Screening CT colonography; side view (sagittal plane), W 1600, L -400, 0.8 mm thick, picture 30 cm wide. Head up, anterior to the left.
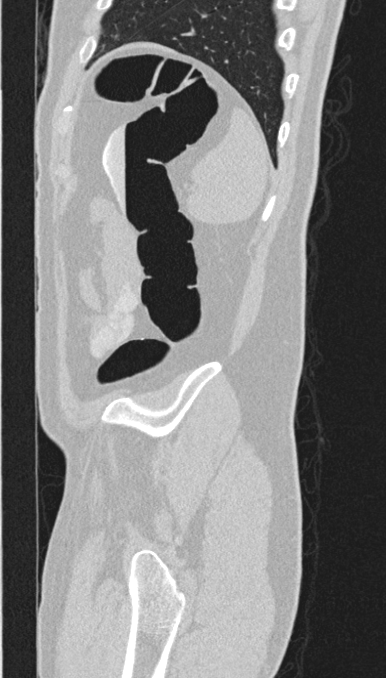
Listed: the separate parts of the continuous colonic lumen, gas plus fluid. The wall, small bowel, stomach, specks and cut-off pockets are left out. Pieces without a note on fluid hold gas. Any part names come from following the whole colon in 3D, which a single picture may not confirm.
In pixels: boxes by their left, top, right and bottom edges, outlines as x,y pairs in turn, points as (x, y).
Position: prone (face down), as the fluid layers on the front side.
The plane lies 12 cm left of the midline. 4 separate pieces of colon lumen.
1. Left colic (splenic) flexure: (l=95, t=55, r=162, b=101); 3.4 cm wide.
2. Junction of the sigmoid and descending colon: outline (147,339,160,341,168,346,158,362,129,376,111,381,101,382,99,380,100,367,120,346,129,341); 2.5 cm wide.
3. Descending colon: outline (199,78,213,90,217,103,201,135,187,142,184,150,166,162,149,157,145,160,164,167,177,211,192,227,192,236,186,242,191,245,196,275,195,283,187,284,186,288,195,288,198,294,199,318,189,334,172,340,154,323,142,301,142,283,152,276,145,272,137,247,138,238,148,229,139,230,129,220,127,208,121,207,103,165,103,152,111,133,120,129,125,132,127,124,156,107,164,113,167,98); 4.2 cm wide; about 10% fluid, about 160 HU, up to 18 mm deep, fluid at (l=103, t=129, r=125, b=207).
4. Left colic (splenic) flexure: outline (167,59,177,60,191,66,174,89,169,92,164,91,152,94,151,93,155,88,159,74); 1.8 cm wide.